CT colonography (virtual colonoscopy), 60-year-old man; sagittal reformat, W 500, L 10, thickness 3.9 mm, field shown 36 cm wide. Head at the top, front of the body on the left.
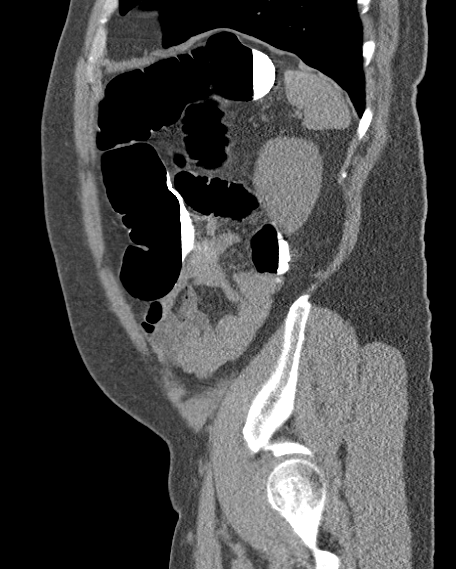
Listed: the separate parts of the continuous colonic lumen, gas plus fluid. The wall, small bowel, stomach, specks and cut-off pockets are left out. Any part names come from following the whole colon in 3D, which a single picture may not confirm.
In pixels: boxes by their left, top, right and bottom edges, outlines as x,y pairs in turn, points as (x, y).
The fluid lies against the posterior wall of the bowel, so the patient is supine.
The plane lies 10 cm left of the midline. Colon lumen: 6 pieces.
1. Colon: outline (200,49,208,80,206,92,188,100,174,121,150,128,147,137,112,140,111,146,100,148,98,139,104,136,100,107,113,80,137,71,146,76,152,65,172,58,181,65,180,56,188,55,196,65,193,52); 4.6 cm wide; no fluid.
2. Colon: outline (135,144,153,149,172,188,180,195,192,229,192,245,173,285,163,295,150,299,132,294,121,276,129,247,144,253,152,248,132,238,134,228,123,220,127,213,117,211,110,200,103,168,107,152); 4.7 cm wide; about 10% fluid, contrast-tagged, about 1660 HU, fluid at outline (166,172,169,175,169,181,172,188,180,195,184,209,188,214,192,229,192,245,185,256,183,267,180,267,181,233,179,221,179,202,176,196,167,189).
3. Colon: outline (180,173,190,174,197,179,206,178,204,184,207,187,216,178,226,182,227,189,232,183,239,185,253,199,254,207,238,217,230,214,216,214,214,210,204,213,195,209,187,203,176,187,176,177); 2.2 cm wide; gas only.
4. Colon: (l=184, t=105, r=224, b=163); 2.6 cm wide; gas-filled, no fluid.
5. Colon: (l=208, t=33, r=274, b=99); 4.0 cm wide; fluid fills about 30%, contrast-tagged, about 1420 HU, up to 20 mm deep, fluid at (l=250, t=49, r=274, b=99).
6. Colon: (l=252, t=226, r=289, b=272); 2.6 cm wide; 30% of it is fluid, tagged bright, near 760 HU, up to 11 mm deep, fluid at (l=276, t=232, r=289, b=272).